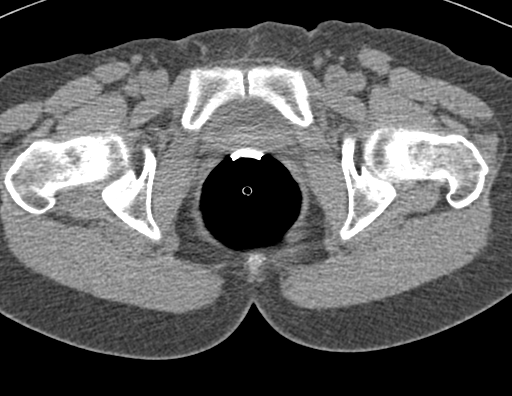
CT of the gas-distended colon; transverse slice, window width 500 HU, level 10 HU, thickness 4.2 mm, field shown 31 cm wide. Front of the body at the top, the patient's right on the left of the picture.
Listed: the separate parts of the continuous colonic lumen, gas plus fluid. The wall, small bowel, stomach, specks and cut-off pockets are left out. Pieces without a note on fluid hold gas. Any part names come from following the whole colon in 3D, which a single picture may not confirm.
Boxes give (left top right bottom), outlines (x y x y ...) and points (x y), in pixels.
Position: prone (lying on the front), as the fluid layers on the anterior side.
Level: about 15 cm below the iliac crests. One piece of colon lumen.
Rectum, near the midline, at (204 148 298 245): 5.0 cm wide, fluid fills about 5%, tagged (710 HU), up to 9 mm deep, fluid at (230 148 255 162).